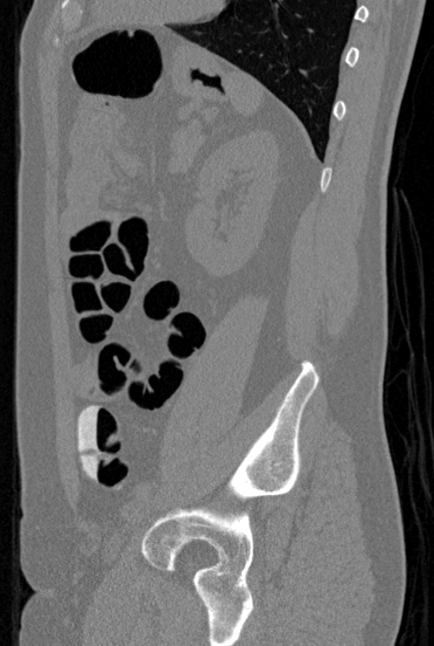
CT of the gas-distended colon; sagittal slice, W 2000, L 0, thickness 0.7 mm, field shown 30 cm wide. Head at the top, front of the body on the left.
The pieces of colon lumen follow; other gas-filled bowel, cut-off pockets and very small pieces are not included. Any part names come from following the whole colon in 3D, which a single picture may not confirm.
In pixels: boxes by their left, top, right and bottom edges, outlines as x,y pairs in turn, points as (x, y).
The fluid lies against the anterior wall of the bowel, so the patient is prone.
The plane lies 6 cm left of the midline. The open lumen of the colon shows in 3 places.
Left colic (splenic) flexure at (l=73, t=30, r=161, b=97): 4.1 cm wide, filled with gas. Junction of the sigmoid and descending colon at (l=78, t=406, r=119, b=452): 2.4 cm wide, about 60% fluid, contrast-tagged, about 550 HU, up to 16 mm deep, fluid at (l=78, t=406, r=100, b=452). Sigmoid colon at (l=81, t=458, r=126, b=485): 1.3 cm wide, fluid fills about 40%, tagged bright, near 570 HU, up to 14 mm deep, fluid at (l=81, t=458, r=100, b=480).